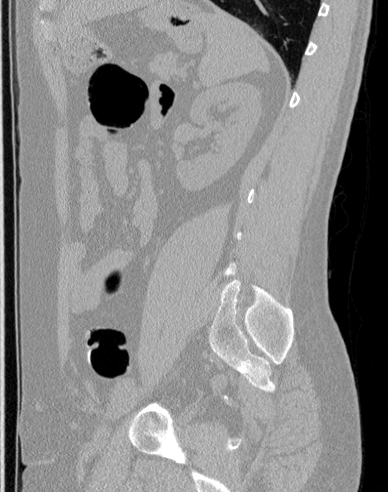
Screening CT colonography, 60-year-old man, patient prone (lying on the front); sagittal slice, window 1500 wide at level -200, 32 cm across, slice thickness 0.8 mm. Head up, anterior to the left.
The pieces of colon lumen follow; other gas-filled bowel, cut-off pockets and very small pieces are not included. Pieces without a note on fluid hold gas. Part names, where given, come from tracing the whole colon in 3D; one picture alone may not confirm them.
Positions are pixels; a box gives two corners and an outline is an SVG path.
The plane lies 5 cm left of the midline. 3 separate pieces of colon lumen.
1. Sigmoid colon: x1=87 y1=330 x2=128 y2=377; 2.5 cm wide; a little fluid, contrast-tagged, about 460 HU, up to 4 mm deep, fluid at x1=87 y1=350 x2=91 y2=361.
2. Transverse colon: x1=89 y1=64 x2=147 y2=127; 4.4 cm wide.
3. Sigmoid colon: x1=107 y1=274 x2=118 y2=290; 0.8 cm wide.